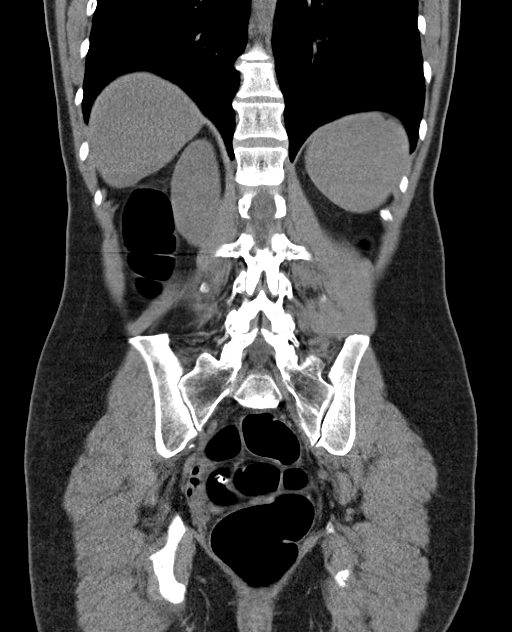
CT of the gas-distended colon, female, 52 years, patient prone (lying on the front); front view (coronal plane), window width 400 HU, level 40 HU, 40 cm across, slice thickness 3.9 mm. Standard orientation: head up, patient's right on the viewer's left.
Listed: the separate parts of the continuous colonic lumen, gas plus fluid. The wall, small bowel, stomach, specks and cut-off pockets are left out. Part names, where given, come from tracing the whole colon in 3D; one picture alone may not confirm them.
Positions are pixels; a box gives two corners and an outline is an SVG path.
Colon lumen: 8 pieces.
1. Hepatic flexure running into the ascending colon, on the patient's right: x1=125 y1=191 x2=173 y2=252; 3.5 cm wide; filled with gas.
2. Ascending colon, on the patient's right: x1=131 y1=255 x2=172 y2=278; 1.7 cm wide; filled with gas.
3. Sigmoid colon, on the patient's right: x1=210 y1=429 x2=237 y2=457; 1.7 cm wide; gas-filled, no fluid.
4. Sigmoid colon near the rectum, on the patient's right: x1=211 y1=481 x2=223 y2=498; 0.7 cm wide; gas-filled; some tagged residue lies along the wall.
5. Rectum, across the midline: x1=212 y1=497 x2=312 y2=581; 4.8 cm wide; gas only.
6. Sigmoid colon, near the midline: x1=237 y1=464 x2=278 y2=489; 1.8 cm wide; gas only.
7. Sigmoid colon, near the midline: x1=243 y1=415 x2=298 y2=462; 2.6 cm wide; gas-filled, no fluid.
8. Sigmoid colon, on the patient's left: x1=285 y1=471 x2=302 y2=486; 1.2 cm wide; gas-filled, no fluid.